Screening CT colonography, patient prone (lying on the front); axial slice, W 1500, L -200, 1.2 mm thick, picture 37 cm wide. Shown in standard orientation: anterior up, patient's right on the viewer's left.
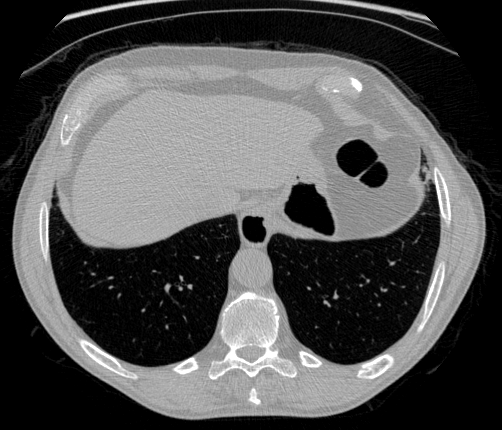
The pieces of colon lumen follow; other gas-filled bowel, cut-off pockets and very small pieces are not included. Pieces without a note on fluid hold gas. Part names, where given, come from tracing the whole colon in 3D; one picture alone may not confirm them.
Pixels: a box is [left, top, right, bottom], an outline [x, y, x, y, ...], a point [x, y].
Height: about 19 cm above the iliac crests. The open lumen of the colon shows in 2 places.
Splenic flexure, on the patient's left, at [337, 140, 376, 176]: 2.3 cm wide. Splenic flexure, on the patient's left, at outline [377, 162, 382, 164, 385, 168, 386, 177, 380, 185, 370, 186, 360, 179]: 1.4 cm wide.